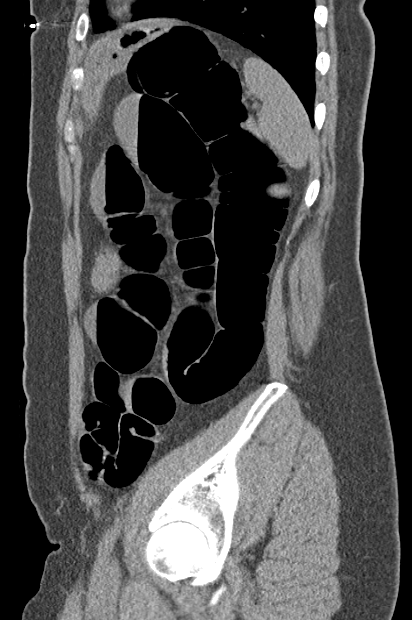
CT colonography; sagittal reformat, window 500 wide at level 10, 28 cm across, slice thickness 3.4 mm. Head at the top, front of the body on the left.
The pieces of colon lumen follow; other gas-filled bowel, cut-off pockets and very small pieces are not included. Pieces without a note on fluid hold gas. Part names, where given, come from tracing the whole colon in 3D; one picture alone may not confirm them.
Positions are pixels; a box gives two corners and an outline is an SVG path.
Patient prone (face down): fluid settles along the anterior wall.
The plane lies 8 cm left of the midline. The open lumen of the colon shows in 10 places.
1. Colon: outline M104 299H110L121 311L140 320L155 333L151 354L141 367L123 371L114 367L106 358L101 360L103 352L95 346V338L88 334L84 323L94 311H98L100 301Z; 3.6 cm wide; 10% of it is fluid, not tagged, about 30 HU, fluid at x1=84 y1=311 x2=101 y2=349.
2. Colon: x1=89 y1=147 x2=143 y2=211; 3.3 cm wide; about 30% fluid, not tagged, about 30 HU, up to 14 mm deep, fluid at x1=89 y1=150 x2=109 y2=211.
3. Colon: outline M130 215L133 220L149 216L153 220L154 228L149 235L151 237L157 235L163 241L164 249L153 269L137 268L127 261L123 256V250L129 243L117 241L112 235L116 228L110 225V220Z; 2.2 cm wide.
4. Colon: outline M175 28L199 31L215 50L218 59L207 72L220 63L235 72L244 114L237 130L259 144L278 171L256 186L262 198L285 204L278 207L285 211L282 225L271 228L277 234L269 243L272 260L259 273L266 284L257 354L230 388L200 401L180 396L170 366L160 364L161 354L171 347L172 332L187 311L203 314L212 334L184 366L183 377L227 329L217 306L216 213L220 205L234 204L221 201L223 193L240 188L221 189L222 177L236 170L221 172L210 150L235 131L205 140L171 103L180 90L143 95L173 109L203 147L211 180L204 192L184 196L153 182L123 146L113 122L127 95L147 90L138 66L141 49Z; 4.2 cm wide; fluid fills about 5%, untagged (40 HU), up to 24 mm deep, fluid at x1=113 y1=91 x2=147 y2=156 and x1=160 y1=348 x2=169 y2=365.
5. Colon: outline M140 275L159 279L166 288L168 311L162 325L159 327L120 293L126 279Z; 2.5 cm wide.
6. Colon: x1=123 y1=379 x2=174 y2=422; 2.5 cm wide; 10% of it is fluid, up to 8 mm deep, fluid at x1=123 y1=384 x2=134 y2=400.
7. Colon: x1=128 y1=66 x2=140 y2=91; 0.3 cm wide.
8. Colon: x1=174 y1=201 x2=210 y2=237; 2.3 cm wide.
9. Colon: x1=177 y1=238 x2=213 y2=267; 1.7 cm wide.
10. Colon: x1=186 y1=268 x2=212 y2=285; 1.2 cm wide.